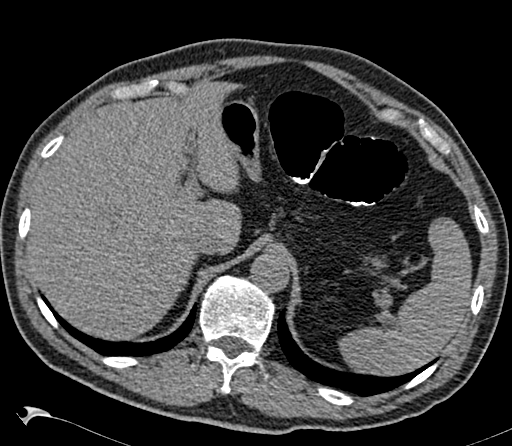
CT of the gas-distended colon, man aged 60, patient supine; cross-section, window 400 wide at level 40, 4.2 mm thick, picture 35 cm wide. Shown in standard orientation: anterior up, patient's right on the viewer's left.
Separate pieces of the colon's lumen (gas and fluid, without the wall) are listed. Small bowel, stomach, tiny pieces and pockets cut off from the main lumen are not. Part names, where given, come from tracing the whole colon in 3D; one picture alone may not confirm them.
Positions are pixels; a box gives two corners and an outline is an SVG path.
Level: about 18 cm above the iliac crests. Colon lumen: 2 pieces.
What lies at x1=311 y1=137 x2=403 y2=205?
Descending colon running into the splenic flexure, 3.8 cm wide, a little fluid, tagged (390 HU), up to 5 mm deep, fluid at x1=346 y1=199 x2=368 y2=205.
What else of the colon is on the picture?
Splenic flexure running into the transverse colon, on the patient's left, x1=270 y1=93 x2=342 y2=183, 4.0 cm wide, under 5% fluid, tagged (470 HU), up to 6 mm deep, fluid at x1=291 y1=175 x2=309 y2=183.